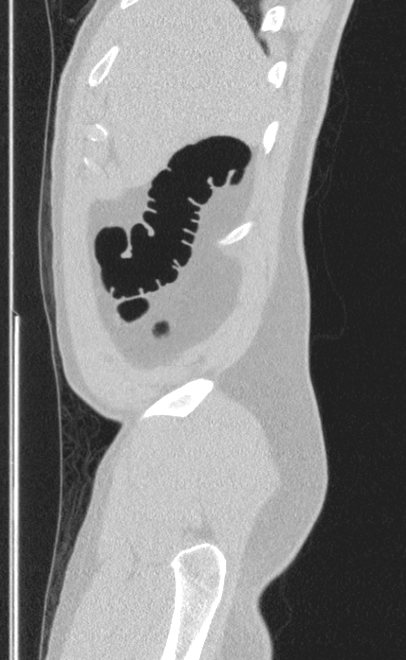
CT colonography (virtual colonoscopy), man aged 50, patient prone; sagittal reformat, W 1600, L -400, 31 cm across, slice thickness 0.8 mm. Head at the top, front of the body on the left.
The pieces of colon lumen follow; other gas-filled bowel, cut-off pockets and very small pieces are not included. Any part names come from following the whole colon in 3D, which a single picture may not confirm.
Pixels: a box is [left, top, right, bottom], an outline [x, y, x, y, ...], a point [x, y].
The plane lies 13 cm right of the midline. The open lumen of the colon shows in one place.
Transverse colon running into the hepatic flexure at outline [211, 137, 247, 146, 241, 176, 232, 183, 237, 170, 229, 169, 217, 186, 209, 175, 206, 201, 186, 198, 198, 207, 193, 211, 198, 218, 189, 220, 195, 230, 181, 229, 193, 237, 180, 240, 190, 254, 182, 265, 172, 259, 173, 280, 162, 284, 155, 278, 155, 290, 139, 287, 137, 294, 114, 296, 96, 256, 99, 233, 122, 229, 126, 246, 119, 257, 131, 258, 135, 225, 148, 237, 155, 235, 144, 218, 145, 212, 157, 212, 148, 204, 156, 201, 149, 194, 153, 180, 172, 170, 168, 164, 177, 152]: 3.0 cm wide, filled with gas.